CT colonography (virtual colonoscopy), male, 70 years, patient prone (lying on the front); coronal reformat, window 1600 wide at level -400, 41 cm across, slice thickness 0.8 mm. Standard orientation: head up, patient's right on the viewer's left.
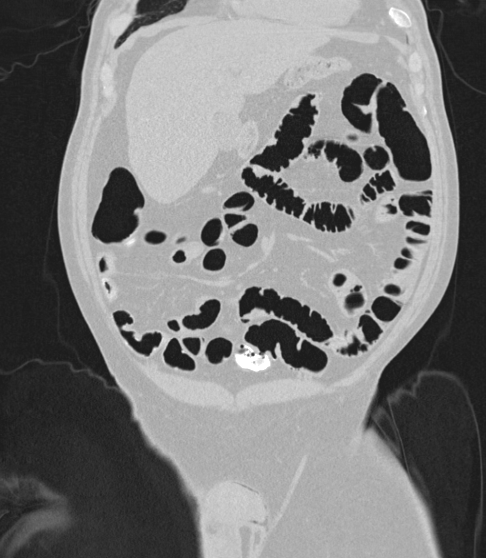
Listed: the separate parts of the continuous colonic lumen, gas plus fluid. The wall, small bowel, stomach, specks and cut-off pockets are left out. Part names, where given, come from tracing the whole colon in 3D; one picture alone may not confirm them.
Positions are pixels; a box gives two corners and an outline is an SVG path.
6 separate pieces of colon lumen.
Transverse colon, on the patient's right, at x1=92 y1=168 x2=143 y2=242: 3.3 cm wide, filled with gas. Transverse colon, on the patient's right, at x1=146 y1=231 x2=164 y2=243: 1.0 cm wide, gas-filled, no fluid. Sigmoid colon, near the midline, at x1=236 y1=346 x2=269 y2=369: 1.8 cm wide, fluid-filled, almost no gas, tagged bright, near 700 HU. Sigmoid colon, on the patient's left, at outline M272 319L294 330L298 338L295 344L298 351L302 348L304 340L321 350L326 357L325 365L317 370L303 366L294 367L285 361L278 341L273 349L274 357L269 349L261 351L256 345L246 340L245 336L250 327L255 325L259 327Z: 2.1 cm wide, filled with gas. Left colic (splenic) flexure, on the patient's left, at outline M362 74H371L380 80L372 91L367 104L351 103L363 114H370L369 129L366 131L355 127L342 110L344 91Z: 1.9 cm wide, filled with gas. Descending colon running into the left colic (splenic) flexure, on the patient's left, at outline M388 83L397 90L404 104L400 106L401 109L410 115L425 139L430 164V174L425 179H408L400 174L392 150L380 133L377 96Z: 3.0 cm wide, gas only.